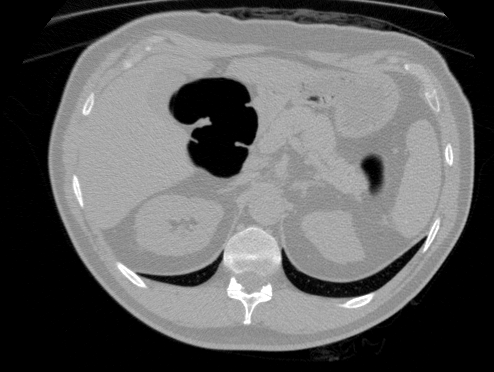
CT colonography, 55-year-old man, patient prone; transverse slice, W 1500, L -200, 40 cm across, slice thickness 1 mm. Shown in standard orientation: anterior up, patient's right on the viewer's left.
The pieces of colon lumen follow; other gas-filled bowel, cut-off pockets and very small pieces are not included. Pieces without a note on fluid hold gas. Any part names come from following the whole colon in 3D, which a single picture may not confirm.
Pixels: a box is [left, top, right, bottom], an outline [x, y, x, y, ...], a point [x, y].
The slice lies about 16 cm above the top of the iliac crests. Colon lumen: 2 pieces.
1. Transverse colon running into the hepatic flexure, on the patient's right: [170, 78, 257, 176]; 3.4 cm wide.
2. Left colic (splenic) flexure, on the patient's left: outline [373, 158, 379, 164, 378, 166, 380, 168, 380, 173, 378, 178, 379, 180, 377, 182, 379, 183, 372, 186, 373, 185, 371, 183, 371, 178, 364, 169, 363, 164, 367, 159]; 1.1 cm wide.